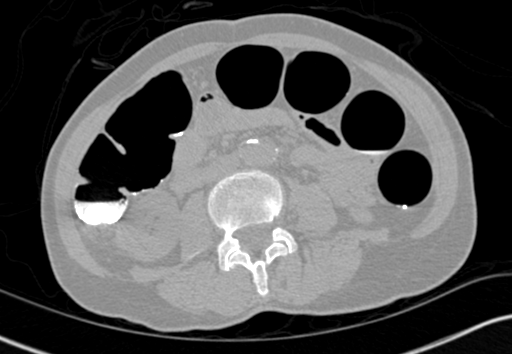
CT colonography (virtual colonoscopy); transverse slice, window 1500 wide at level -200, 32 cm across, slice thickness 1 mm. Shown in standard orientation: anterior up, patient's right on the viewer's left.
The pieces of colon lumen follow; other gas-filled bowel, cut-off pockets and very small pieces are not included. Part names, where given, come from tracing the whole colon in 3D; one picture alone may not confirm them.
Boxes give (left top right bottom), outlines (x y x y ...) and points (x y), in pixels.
Position: supine, as the fluid layers on the back side.
Height: about 3 cm above the top of the iliac crests. Colon lumen: 5 pieces.
| Part | Side | Place | Width | Content |
| --- | --- | --- | --- | --- |
| transverse colon running into the right colic (hepatic) flexure | on the patient's right | outline (168 71 180 75 191 101 186 126 167 135 174 141 169 171 154 186 139 190 118 186 122 196 119 218 112 223 87 223 75 207 78 187 91 183 79 169 84 157 100 134 120 154 127 153 106 130 106 124 123 102) | 3.5 cm | fluid fills about 10%, tagged bright, near 1750 HU, up to 17 mm deep, fluid at (75 199 122 225) |
| transverse colon | near the midline | (216 45 282 108) | 3.7 cm | filled with gas |
| transverse colon | on the patient's left | (284 52 349 113) | 3.7 cm | filled with gas |
| transverse colon | on the patient's left | (341 91 404 155) | 3.7 cm | fluid fills about 5%, tagged bright, near 310 HU, up to 4 mm deep, fluid at (359 149 385 155) |
| descending colon | on the patient's left | (378 151 431 205) | 3.2 cm | no fluid |